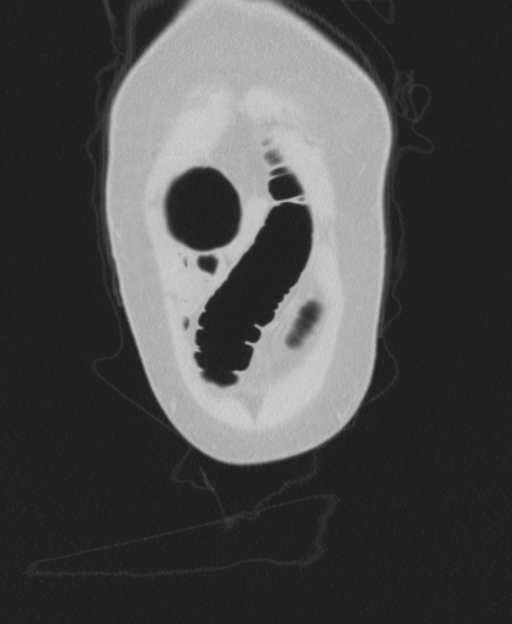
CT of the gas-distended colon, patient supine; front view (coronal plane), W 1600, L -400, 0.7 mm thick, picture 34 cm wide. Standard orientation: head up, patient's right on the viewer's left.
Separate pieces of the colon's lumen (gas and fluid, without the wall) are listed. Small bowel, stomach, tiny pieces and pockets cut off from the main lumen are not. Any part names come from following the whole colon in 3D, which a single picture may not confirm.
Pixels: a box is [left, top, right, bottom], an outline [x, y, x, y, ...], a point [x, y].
The open lumen of the colon shows in 4 places.
Cecum, on the patient's right, at [167, 168, 239, 250]: 4.7 cm wide, no fluid. Transverse colon, across the midline, at outline [282, 203, 299, 204, 307, 210, 310, 246, 306, 261, 297, 279, 276, 303, 272, 318, 263, 325, 253, 324, 259, 335, 256, 341, 243, 342, 251, 348, 245, 368, 231, 371, 234, 381, 219, 383, 205, 376, 196, 358, 196, 353, 202, 351, 197, 343, 197, 332, 204, 329, 200, 317, 255, 243, 271, 210]: 3.6 cm wide, no fluid. Transverse colon, near the midline, at [270, 175, 300, 198]: 1.5 cm wide, filled with gas. Transverse colon, on the patient's left, at [301, 308, 313, 326]: 0.6 cm wide, no fluid.